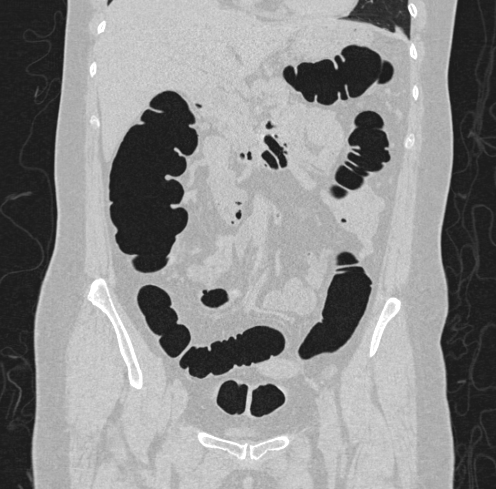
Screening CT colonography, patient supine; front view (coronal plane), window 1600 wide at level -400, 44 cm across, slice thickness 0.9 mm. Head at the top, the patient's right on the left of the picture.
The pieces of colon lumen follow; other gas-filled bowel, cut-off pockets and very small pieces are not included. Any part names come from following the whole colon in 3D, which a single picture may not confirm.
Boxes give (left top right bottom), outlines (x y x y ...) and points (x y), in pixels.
Colon lumen: 11 pieces.
1. Ascending colon near the hepatic flexure, on the patient's right: (110 91 196 271); 5.1 cm wide; gas-filled, no fluid.
2. Sigmoid colon, on the patient's right: outline (148 285 155 286 166 293 170 301 168 306 176 315 175 322 183 325 188 331 187 344 175 356 171 356 163 348 160 342 162 335 150 328 146 316 140 308 138 294 143 287); 2.6 cm wide; filled with gas.
3. Sigmoid colon, near the midline: outline (257 326 278 331 284 342 282 350 277 354 270 354 267 359 251 361 249 364 234 363 227 371 210 371 202 377 191 374 188 365 184 368 181 366 181 359 192 347 206 347 210 351 212 343 227 341 230 337 236 340 238 334); 3.0 cm wide; filled with gas.
4. Cecum, on the patient's right: (201 289 227 306); 1.5 cm wide; no fluid.
5. Sigmoid colon, near the midline: (217 381 246 413); 2.3 cm wide; filled with gas.
6. Sigmoid colon, near the midline: (251 384 284 415); 2.3 cm wide; filled with gas.
7. Splenic flexure running into the transverse colon, on the patient's left: outline (347 46 365 47 377 54 381 65 387 62 392 67 390 78 381 83 377 77 358 96 350 96 345 83 343 87 347 97 343 99 338 90 336 99 329 104 319 102 317 94 309 101 286 80 285 68 291 66 296 76 302 63 314 64 327 59 337 70 335 56 343 63 346 58 342 51); 3.2 cm wide; filled with gas.
8. Sigmoid colon near the descending colon, on the patient's left: outline (350 267 360 267 371 282 359 320 350 336 335 350 324 350 303 358 299 349 313 327 323 322 322 313 334 276 347 271 339 269); 3.5 cm wide; filled with gas.
9. Descending colon, on the patient's left: (332 187 345 197); 0.8 cm wide; gas-filled, no fluid.
10. Descending colon, on the patient's left: outline (366 111 374 112 381 118 382 125 377 128 385 134 387 146 383 149 387 151 389 158 380 163 380 168 365 170 366 175 361 176 359 186 350 188 339 183 336 174 342 166 354 170 346 162 357 168 359 166 348 155 352 153 360 157 361 155 353 149 361 148 357 144 351 145 349 138 358 126 355 123 356 117); 2.4 cm wide; gas only.
11. Sigmoid-descending junction, on the patient's left: (338 252 357 264); 1.0 cm wide; gas-filled, no fluid.